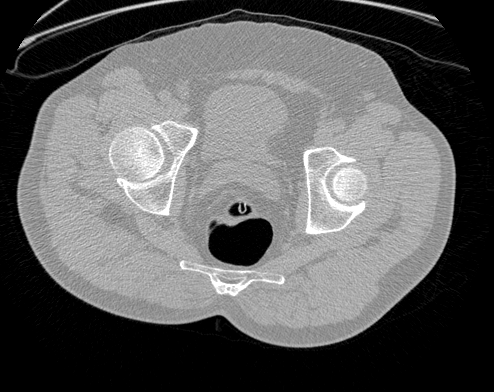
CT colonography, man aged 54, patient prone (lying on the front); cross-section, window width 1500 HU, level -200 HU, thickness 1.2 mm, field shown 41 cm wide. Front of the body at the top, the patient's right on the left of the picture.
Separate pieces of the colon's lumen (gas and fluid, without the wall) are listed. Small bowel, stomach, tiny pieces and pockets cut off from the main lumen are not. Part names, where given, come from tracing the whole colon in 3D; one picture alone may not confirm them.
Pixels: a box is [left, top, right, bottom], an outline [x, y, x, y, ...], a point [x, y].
Height: about 13 cm below the top of the iliac crests. The open lumen of the colon shows in 2 places.
1. Rectum, near the midline: [209, 219, 272, 265]; 3.5 cm wide; gas only.
2. Rectum, near the midline: [230, 204, 240, 214]; 0.6 cm wide; filled with gas.